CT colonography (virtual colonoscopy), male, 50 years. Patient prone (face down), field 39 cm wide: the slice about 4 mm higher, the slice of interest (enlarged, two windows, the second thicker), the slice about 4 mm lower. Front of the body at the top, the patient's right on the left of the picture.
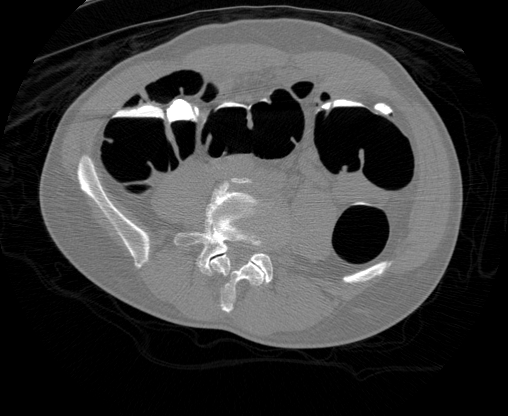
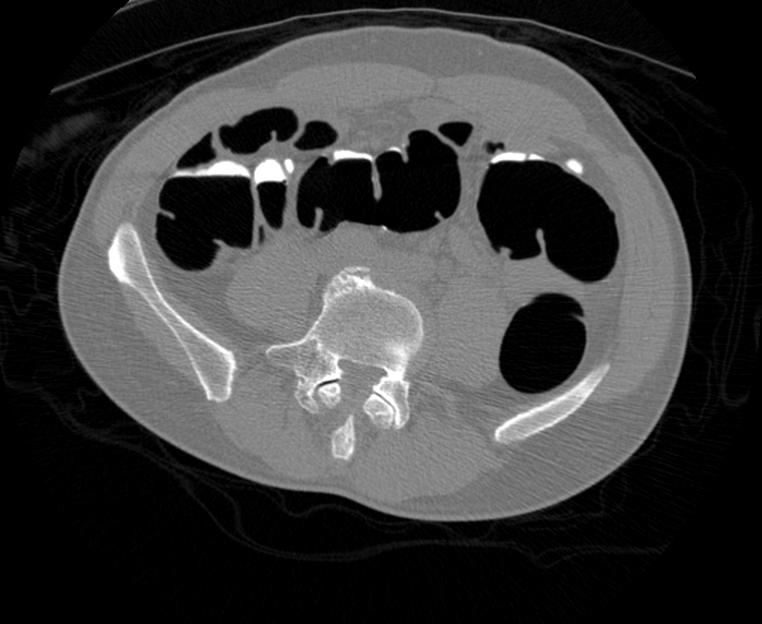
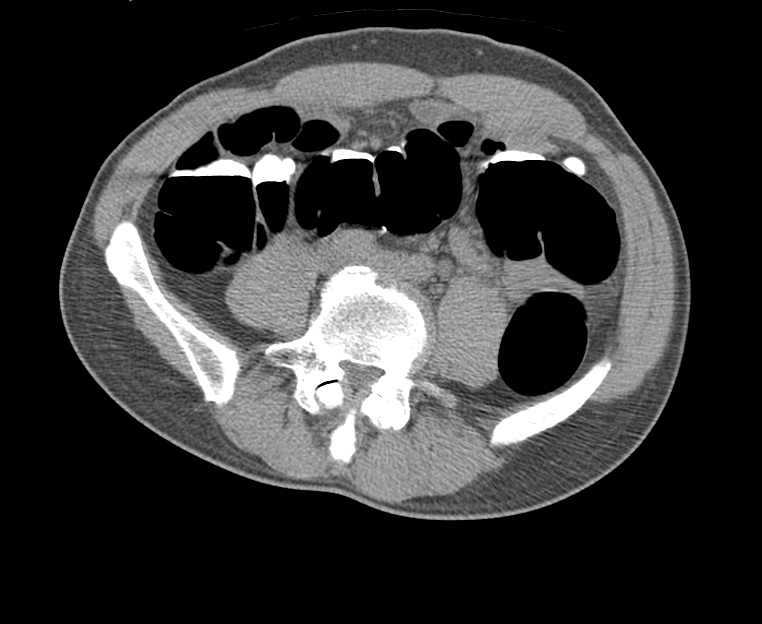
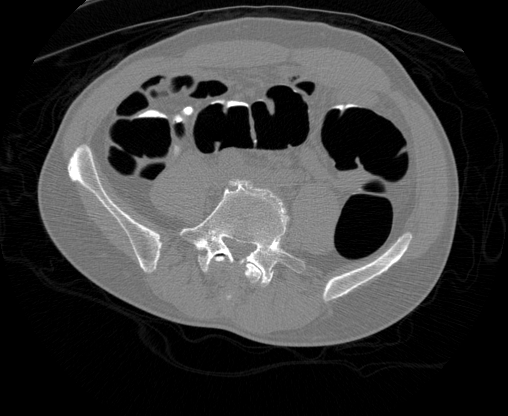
The slice lies about 2 cm below the iliac crests.
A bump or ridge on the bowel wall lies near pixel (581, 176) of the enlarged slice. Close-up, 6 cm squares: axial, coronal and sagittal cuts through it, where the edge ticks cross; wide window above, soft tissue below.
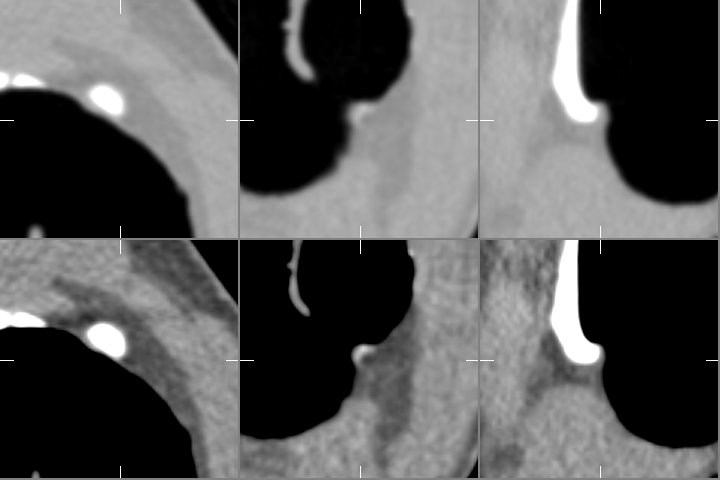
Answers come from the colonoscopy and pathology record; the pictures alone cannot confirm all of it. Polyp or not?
No polyp was recorded on CT colonography or optical colonoscopy, so a look-alike is likely.